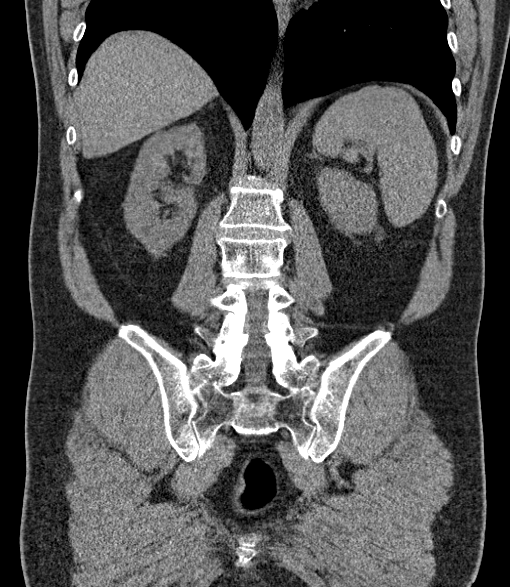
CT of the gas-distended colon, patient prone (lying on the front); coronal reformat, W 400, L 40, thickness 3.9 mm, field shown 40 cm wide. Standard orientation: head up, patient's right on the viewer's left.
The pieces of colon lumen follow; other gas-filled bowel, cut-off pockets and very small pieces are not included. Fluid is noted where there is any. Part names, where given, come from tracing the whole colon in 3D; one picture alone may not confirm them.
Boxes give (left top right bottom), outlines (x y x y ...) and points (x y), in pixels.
The open lumen of the colon shows in one place.
1. Rectum, near the midline: (247 464 273 503); 1.8 cm wide.